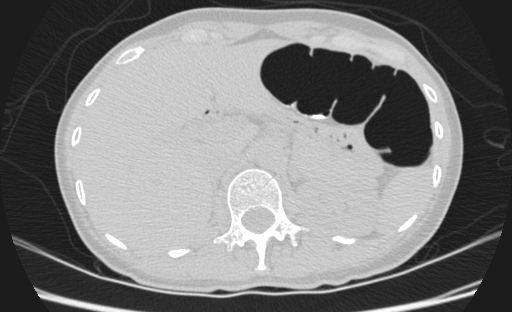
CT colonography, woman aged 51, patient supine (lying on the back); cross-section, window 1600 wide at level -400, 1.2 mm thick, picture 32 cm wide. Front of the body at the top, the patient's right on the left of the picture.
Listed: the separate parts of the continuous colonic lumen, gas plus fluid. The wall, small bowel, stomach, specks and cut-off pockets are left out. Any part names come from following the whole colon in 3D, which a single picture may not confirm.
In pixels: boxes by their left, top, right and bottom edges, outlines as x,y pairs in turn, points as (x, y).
Height: about 12 cm above the top of the iliac crests. Colon lumen: one piece.
1. Left colic (splenic) flexure running into the transverse colon, on the patient's left: outline (294,44,308,47,311,57,315,49,322,49,348,54,350,62,354,56,362,56,372,70,388,66,393,69,393,76,398,71,406,73,427,106,431,143,426,157,418,164,394,164,382,157,392,152,388,146,376,148,367,141,366,124,382,106,384,93,368,115,356,123,340,122,333,117,336,97,325,115,322,111,304,113,297,100,285,103,276,97,262,80,262,65,273,52); 3.3 cm wide; gas-filled; some tagged residue lies along the wall.